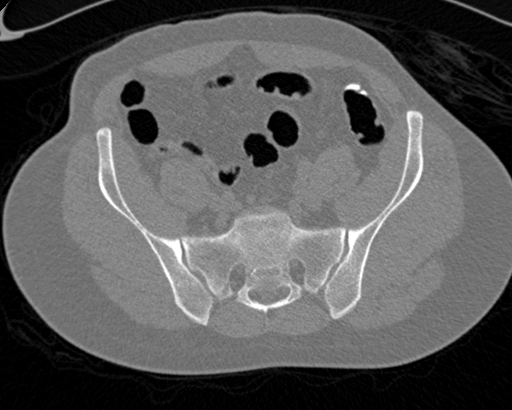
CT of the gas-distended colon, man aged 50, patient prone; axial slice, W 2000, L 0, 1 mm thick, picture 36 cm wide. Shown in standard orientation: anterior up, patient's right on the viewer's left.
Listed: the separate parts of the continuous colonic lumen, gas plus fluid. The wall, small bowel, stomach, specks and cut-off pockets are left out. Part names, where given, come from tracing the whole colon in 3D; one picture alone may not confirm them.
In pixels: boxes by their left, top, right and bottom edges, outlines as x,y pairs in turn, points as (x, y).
Level: about 6 cm below the top of the iliac crests. Colon lumen: one piece.
1. Sigmoid colon near the descending colon, on the patient's left: outline (350,84,356,84,364,90,366,93,365,97,370,101,375,113,373,124,376,127,381,126,383,131,382,137,378,141,362,143,360,140,365,136,364,134,352,129,351,117,344,98,345,87); 1.7 cm wide; about 10% fluid, tagged bright, near 950 HU, up to 9 mm deep, fluid at (l=345, t=84, r=366, b=96).